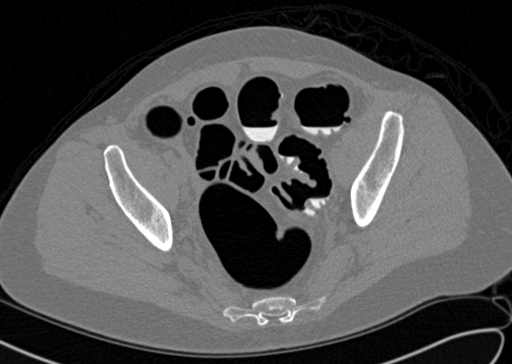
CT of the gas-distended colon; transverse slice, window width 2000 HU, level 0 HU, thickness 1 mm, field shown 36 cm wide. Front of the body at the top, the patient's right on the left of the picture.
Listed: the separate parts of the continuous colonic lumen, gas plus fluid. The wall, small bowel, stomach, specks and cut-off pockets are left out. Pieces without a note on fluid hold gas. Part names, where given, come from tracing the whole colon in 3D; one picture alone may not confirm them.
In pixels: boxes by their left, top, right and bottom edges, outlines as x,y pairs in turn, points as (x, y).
Position: supine (lying on the back), as the fluid layers on the back side.
The slice lies about 9 cm below the iliac crests. The open lumen of the colon shows in 5 places.
| Part | Side | Place | Width | Content |
| --- | --- | --- | --- | --- |
| cecum | on the patient's right | (l=147, t=107, r=180, b=136) | 2.1 cm | gas |
| rectum near the sigmoid colon | near the midline | outline (216,184,225,184,261,206,276,226,274,236,278,241,286,231,295,228,307,235,308,255,288,280,273,287,253,287,227,271,200,217,202,195) | 4.5 cm | gas |
| sigmoid colon | near the midline | (l=238, t=77, r=279, b=141) | 2.7 cm | about 20% fluid, contrast-tagged, about 820 HU, up to 13 mm deep, fluid at (l=243, t=124, r=277, b=141) |
| sigmoid colon | near the midline | outline (292,135,319,149,320,152,316,157,319,160,323,159,325,163,330,187,327,200,319,207,315,207,307,197,302,208,289,208,272,190,275,187,291,205,293,199,282,186,283,182,291,186,292,180,297,180,310,188,315,188,317,185,317,181,310,178,310,175,299,167,301,160,298,155,296,154,291,162,280,157,280,144) | 1.5 cm | 10% of it is fluid, tagged (670 HU), up to 8 mm deep, fluid at (l=280, t=154, r=295, b=162) and (l=308, t=196, r=328, b=207) |
| sigmoid colon | on the patient's left | (l=295, t=85, r=349, b=134) | 3.1 cm | about 15% fluid, contrast-tagged, about 670 HU, up to 8 mm deep, fluid at (l=301, t=124, r=341, b=134) |